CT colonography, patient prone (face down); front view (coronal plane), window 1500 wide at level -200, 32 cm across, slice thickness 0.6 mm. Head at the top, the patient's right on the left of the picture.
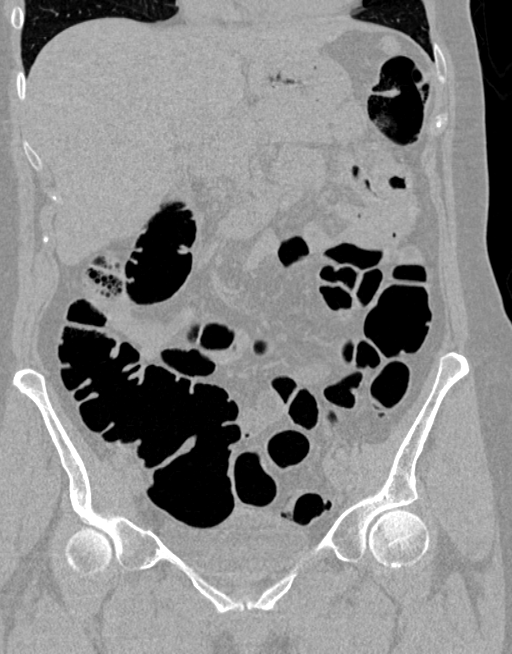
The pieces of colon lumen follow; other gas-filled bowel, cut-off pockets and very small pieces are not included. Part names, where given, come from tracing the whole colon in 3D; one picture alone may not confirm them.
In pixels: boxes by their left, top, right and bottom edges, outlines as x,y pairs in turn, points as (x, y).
The open lumen of the colon shows in 12 places.
Stretch from the ascending colon to the cecum, on the patient's right, at outline (65,328,112,339,112,360,128,343,138,359,121,371,139,365,126,378,137,378,137,385,153,365,174,375,176,383,189,380,189,394,196,384,215,385,234,402,235,418,220,424,239,430,239,438,226,447,233,506,224,519,210,526,187,524,148,494,155,471,190,452,195,433,158,464,146,466,138,452,140,438,108,441,103,434,114,421,101,430,85,423,80,406,99,393,75,397,90,377,74,388,65,386,61,371,71,368,59,356): 4.3 cm wide, gas-filled, no fluid. Ascending colon, on the patient's right, at outline (81,299,88,303,89,307,94,312,97,312,99,315,102,315,104,317,105,320,102,325,81,323,77,322,76,320,69,320,67,318,70,306,76,303,77,301,80,301): 1.3 cm wide, gas only. Transverse colon running into the hepatic flexure, on the patient's right, at (l=126, t=203, r=195, b=302): 3.0 cm wide, gas only. Transverse colon, near the midline, at (l=201, t=324, r=232, b=348): 1.5 cm wide, gas only. Sigmoid colon, near the midline, at (l=235, t=453, r=275, b=505): 2.1 cm wide, filled with gas. Sigmoid colon, near the midline, at (l=268, t=430, r=308, b=466): 2.1 cm wide, no fluid. Sigmoid colon, on the patient's left, at outline (305,494,316,494,321,499,324,506,328,502,330,503,330,506,328,508,323,508,318,515,311,517,308,522,302,524,301,522,294,520,294,509,297,500): 1.5 cm wide, gas-filled, no fluid. Transverse colon, on the patient's left, at (l=356, t=342, r=379, b=366): 1.1 cm wide, filled with gas. Transverse colon, on the patient's left, at (l=364, t=285, r=430, b=356): 3.4 cm wide, gas only. Splenic flexure, on the patient's left, at (l=368, t=56, r=427, b=144): 2.9 cm wide, a trace of fluid. Sigmoid-descending junction, on the patient's left, at (l=371, t=362, r=408, b=406): 1.9 cm wide, gas only. Transverse colon, on the patient's left, at (l=393, t=265, r=425, b=281): 0.8 cm wide, filled with gas.